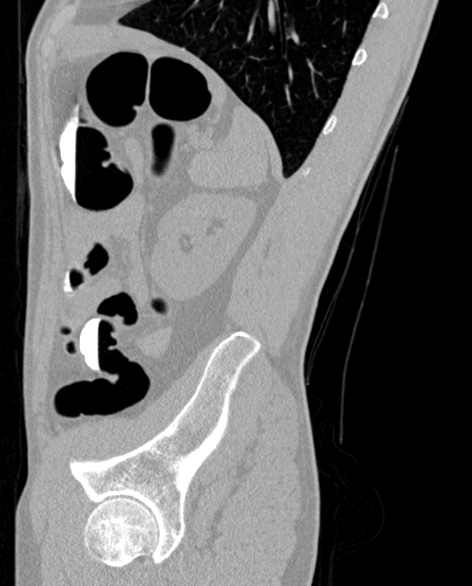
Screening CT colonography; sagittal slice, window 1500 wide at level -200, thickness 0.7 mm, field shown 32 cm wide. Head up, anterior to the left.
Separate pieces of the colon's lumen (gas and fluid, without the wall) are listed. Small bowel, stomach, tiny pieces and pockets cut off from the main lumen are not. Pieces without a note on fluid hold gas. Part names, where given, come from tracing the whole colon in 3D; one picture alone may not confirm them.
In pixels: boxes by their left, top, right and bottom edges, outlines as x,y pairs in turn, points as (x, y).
Patient prone (face down): fluid settles along the anterior wall.
The plane lies 7 cm left of the midline. Colon lumen: 5 pieces.
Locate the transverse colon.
Outline (74,119,78,127,94,129,104,138,106,145,102,149,109,157,101,160,100,165,106,168,113,164,119,171,129,174,130,191,111,207,95,210,80,205,72,198,62,177,59,140,65,126), 3.0 cm wide, fluid fills about 25%, contrast-tagged, about 860 HU, up to 14 mm deep, fluid at (l=59, t=119, r=78, b=197); (l=86, t=53, r=147, b=125), 3.6 cm wide.
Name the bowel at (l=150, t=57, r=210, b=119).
Splenic flexure, 3.8 cm wide.
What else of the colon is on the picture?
Sigmoid colon near the descending colon, outline (93,318,111,326,109,335,115,343,106,349,117,350,130,363,139,365,148,379,148,387,142,398,115,412,62,414,57,410,55,399,63,387,96,379,114,385,120,378,117,372,92,369,80,351,81,332), 2.3 cm wide, 15% of it is fluid, tagged bright, near 920 HU, up to 15 mm deep, fluid at (l=80, t=318, r=101, b=370).
Descending colon near the splenic flexure, (l=153, t=125, r=172, b=170), 1.3 cm wide.